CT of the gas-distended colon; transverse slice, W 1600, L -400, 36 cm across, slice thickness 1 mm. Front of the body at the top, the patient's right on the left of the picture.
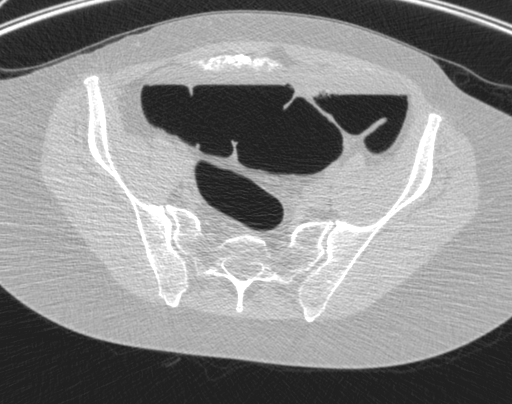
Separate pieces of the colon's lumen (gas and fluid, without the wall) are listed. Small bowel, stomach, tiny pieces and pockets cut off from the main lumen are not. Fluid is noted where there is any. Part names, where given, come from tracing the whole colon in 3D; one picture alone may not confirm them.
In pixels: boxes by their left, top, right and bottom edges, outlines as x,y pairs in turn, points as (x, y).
Patient prone (lying on the front): fluid settles along the front wall.
Level: about 6 cm below the iliac crests. Colon lumen: 3 pieces.
1. Colon, across the midline: (l=142, t=54, r=341, b=173); 6.0 cm wide; fluid fills about 20%, up to 27 mm deep, fluid at (l=147, t=54, r=288, b=91).
2. Colon, near the midline: outline (201,162,245,178,276,199,282,209,280,221,270,228,257,228,211,205,202,195,196,178,196,169); 2.8 cm wide.
3. Colon, on the patient's left: outline (342,76,391,78,405,83,404,116,386,148,377,152,368,147,365,140,388,120,387,117,379,117,358,133,351,133,315,99,327,97,319,94,324,82); 3.6 cm wide; about 35% fluid, untagged (0 HU), up to 15 mm deep, fluid at (l=319, t=76, r=407, b=96).